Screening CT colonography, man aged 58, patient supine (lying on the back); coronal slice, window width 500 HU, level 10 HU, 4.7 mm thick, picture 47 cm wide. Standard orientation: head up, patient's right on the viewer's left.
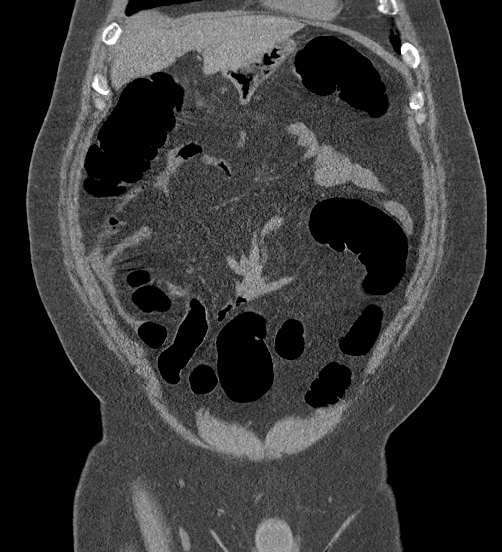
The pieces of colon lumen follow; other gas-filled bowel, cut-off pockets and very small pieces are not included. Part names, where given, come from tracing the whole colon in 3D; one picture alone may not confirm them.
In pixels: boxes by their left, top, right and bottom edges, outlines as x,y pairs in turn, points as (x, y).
Colon lumen: 9 pieces.
Hepatic flexure running into the ascending colon, on the patient's right, at outline (157,74,171,79,180,91,179,102,170,110,173,123,161,130,165,135,163,142,158,147,152,143,146,146,155,153,151,159,141,159,147,165,143,170,132,170,139,176,129,180,122,177,112,188,94,191,89,188,90,181,105,182,87,169,89,150,95,146,106,153,99,132,124,90,134,81,144,79,155,90): 4.8 cm wide, gas only. Cecum near the ascending colon, on the patient's right, at (l=132, t=273, r=144, b=284): 0.9 cm wide, gas-filled, no fluid. Cecum, on the patient's right, at (l=135, t=288, r=166, b=310): 2.0 cm wide, no fluid. Sigmoid colon, near the midline, at (l=218, t=316, r=271, b=400): 5.0 cm wide, gas only. Sigmoid colon, on the patient's left, at (l=276, t=321, r=303, b=357): 2.5 cm wide, no fluid. Descending colon running into the splenic flexure, on the patient's left, at outline (316,38,335,38,369,61,383,90,375,101,383,98,377,111,347,100,336,82,331,92,325,94,305,85,297,69,297,59): 4.3 cm wide, filled with gas. Sigmoid colon, on the patient's left, at outline (332,363,337,363,347,373,346,384,339,395,334,395,335,398,332,401,311,403,307,400,307,394,308,392,313,392,311,387,312,383,316,380,319,381,323,369): 2.4 cm wide, no fluid. Sigmoid colon, on the patient's left, at outline (335,198,356,200,375,208,390,218,404,235,402,271,386,290,375,291,368,286,369,271,359,258,361,251,354,252,345,240,341,249,334,248,328,241,318,240,312,231,313,209): 4.3 cm wide, filled with gas. Sigmoid colon near the descending colon, on the patient's left, at outline (371,309,378,312,378,316,374,318,378,322,378,328,372,343,363,353,350,353,344,351,341,346,342,341,347,339,348,334,357,323,356,322,361,317,365,317,367,315,366,313): 2.3 cm wide, gas only.